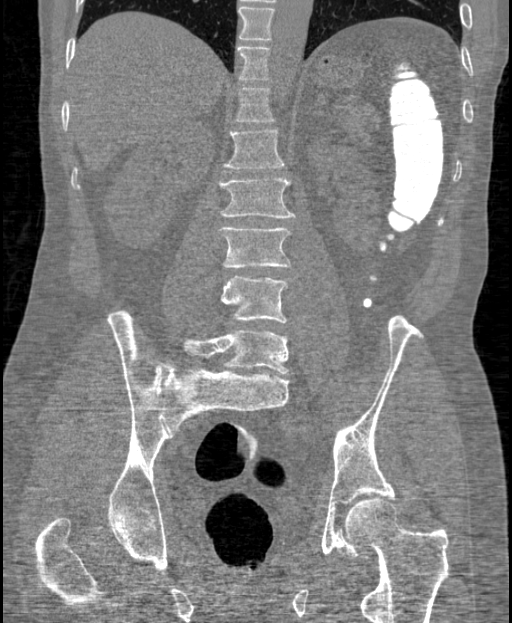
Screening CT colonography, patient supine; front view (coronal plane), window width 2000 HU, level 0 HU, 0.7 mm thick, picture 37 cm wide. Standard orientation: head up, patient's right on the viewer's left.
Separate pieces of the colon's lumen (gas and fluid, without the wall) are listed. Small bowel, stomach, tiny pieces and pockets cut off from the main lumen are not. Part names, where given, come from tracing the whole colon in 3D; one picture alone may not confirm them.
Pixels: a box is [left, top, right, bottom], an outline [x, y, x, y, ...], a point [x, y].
Colon lumen: 4 pieces.
1. Rectosigmoid region, near the midline: [196, 423, 243, 480]; 2.9 cm wide; gas, with bright residue at its wall.
2. Rectum, near the midline: [206, 495, 272, 565]; 4.1 cm wide; gas-filled, no fluid.
3. Rectosigmoid region, near the midline: [256, 461, 283, 486]; 1.6 cm wide; gas-filled, no fluid.
4. Descending colon near the left colic (splenic) flexure, on the patient's left: [388, 63, 442, 231]; 3.5 cm wide; fluid-filled, almost no gas, tagged (1230 HU).